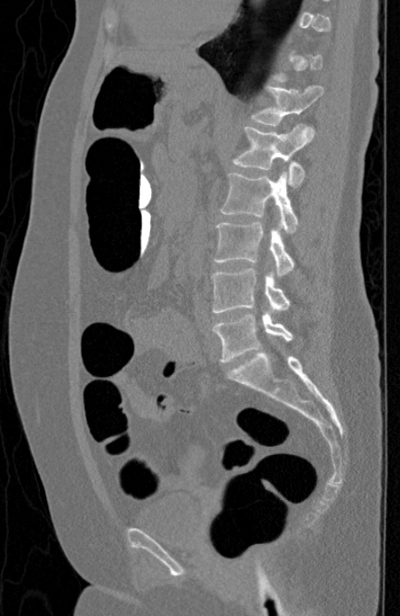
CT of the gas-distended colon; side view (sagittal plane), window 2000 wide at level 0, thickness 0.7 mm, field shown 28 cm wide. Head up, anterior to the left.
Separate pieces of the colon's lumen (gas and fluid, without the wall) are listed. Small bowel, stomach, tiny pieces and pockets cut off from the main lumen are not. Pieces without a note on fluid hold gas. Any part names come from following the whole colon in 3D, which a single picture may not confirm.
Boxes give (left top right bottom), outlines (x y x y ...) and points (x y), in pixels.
Patient supine (face up): fluid settles along the posterior wall.
The plane lies 2 cm left of the midline. Colon lumen: 9 pieces.
1. Colonic loop: (82 323 133 376); 3.4 cm wide.
2. Colonic loop: (84 381 126 440); 2.5 cm wide.
3. Colonic loop: (86 137 150 272); 4.3 cm wide; about 10% fluid, tagged (1250 HU), up to 9 mm deep, fluid at (138 161 150 256).
4. Colonic loop: (106 435 128 453); 1.0 cm wide.
5. Colonic loop: (121 461 156 498); 2.1 cm wide.
6. Colonic loop: outline (279 454 300 457 311 465 316 477 313 489 296 502 261 478 263 488 284 503 281 532 270 541 247 546 235 556 221 554 212 540 211 528 222 513 229 483 234 477 251 472 262 459); 4.1 cm wide.
7. Colonic loop: (223 440 252 469); 1.6 cm wide.
8. Colonic loop: (237 409 288 445); 2.1 cm wide.
9. Colonic loop: (265 600 275 615); 0.5 cm wide; gas, with bright residue at its wall.